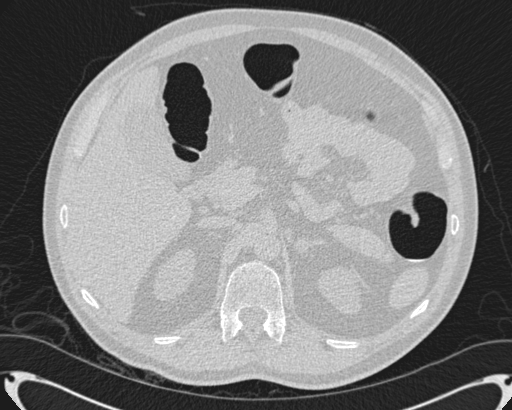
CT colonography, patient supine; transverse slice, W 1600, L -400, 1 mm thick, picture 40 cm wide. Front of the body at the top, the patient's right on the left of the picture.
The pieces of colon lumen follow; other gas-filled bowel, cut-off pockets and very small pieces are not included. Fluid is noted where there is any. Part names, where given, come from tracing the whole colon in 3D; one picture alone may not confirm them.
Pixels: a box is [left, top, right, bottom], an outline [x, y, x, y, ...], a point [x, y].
Level: about 15 cm above the top of the iliac crests. Colon lumen: 4 pieces.
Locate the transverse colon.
Near the midline, [244, 44, 298, 89], 3.1 cm wide; near the midline, [275, 85, 290, 96], 0.4 cm wide.
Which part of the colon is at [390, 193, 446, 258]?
Descending colon, 2.5 cm wide.
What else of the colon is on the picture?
Right colic (hepatic) flexure, on the patient's right, [163, 63, 210, 161], 3.3 cm wide.
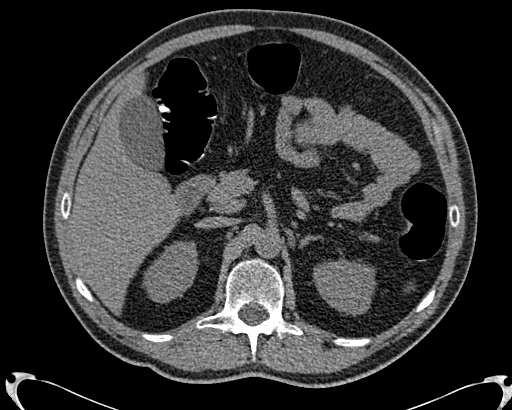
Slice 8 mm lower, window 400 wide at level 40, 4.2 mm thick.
Colon lumen: 4 pieces.
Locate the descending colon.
On the patient's left, [403, 185, 445, 257], 3.0 cm wide.
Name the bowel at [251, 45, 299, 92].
Transverse colon, 2.8 cm wide.
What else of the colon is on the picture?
Right colic (hepatic) flexure, on the patient's right, outline [178, 59, 191, 61, 204, 80, 205, 85, 194, 92, 203, 97, 211, 96, 214, 100, 215, 113, 204, 117, 211, 121, 208, 124, 210, 129, 201, 153, 196, 157, 183, 158, 168, 149, 165, 135, 170, 130, 165, 124, 172, 120, 163, 114, 171, 114, 173, 110, 169, 107, 166, 111, 164, 99, 154, 93, 171, 68, 171, 62], 3.0 cm wide, gas, with bright residue at its wall.
Right colic (hepatic) flexure running into the ascending colon, on the patient's right, [168, 155, 183, 171], 0.9 cm wide.
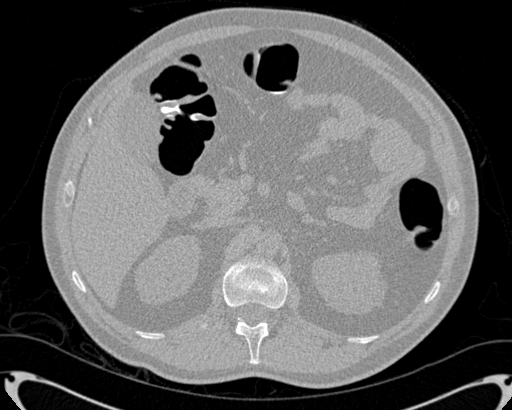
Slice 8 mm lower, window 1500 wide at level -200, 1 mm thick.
5 separate pieces of colon lumen.
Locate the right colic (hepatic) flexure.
On the patient's right, outline [172, 66, 193, 72, 206, 86, 198, 94, 176, 98, 175, 105, 208, 95, 215, 109, 213, 115, 187, 114, 193, 122, 211, 121, 213, 131, 184, 174, 163, 166, 159, 146, 164, 139, 161, 127, 172, 128, 165, 120, 173, 122, 185, 113, 180, 107, 175, 114, 173, 105, 157, 100, 163, 98, 159, 92, 151, 92, 154, 80], 3.0 cm wide, under 5% fluid, contrast-tagged, about 300 HU, fluid at [161, 99, 179, 114].
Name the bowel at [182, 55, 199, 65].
Transverse colon near the right colic (hepatic) flexure, 0.7 cm wide.
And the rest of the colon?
Transverse colon, near the midline, [244, 55, 252, 74], 0.7 cm wide.
Transverse colon, near the midline, [256, 44, 297, 93], 2.8 cm wide.
Descending colon, on the patient's left, [400, 179, 442, 247], 3.1 cm wide.